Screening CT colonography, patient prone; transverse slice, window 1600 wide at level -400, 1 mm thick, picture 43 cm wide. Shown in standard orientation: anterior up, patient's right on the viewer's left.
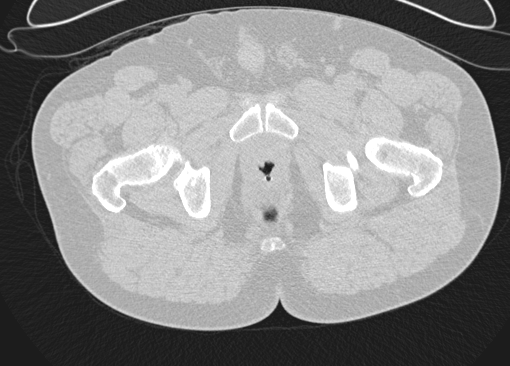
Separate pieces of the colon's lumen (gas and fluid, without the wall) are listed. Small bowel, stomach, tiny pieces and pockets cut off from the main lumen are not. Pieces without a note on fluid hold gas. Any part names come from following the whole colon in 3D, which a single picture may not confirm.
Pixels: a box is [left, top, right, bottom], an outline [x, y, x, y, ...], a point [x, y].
Level: about 16 cm below the top of the iliac crests. Colon lumen: one piece.
| Part | Side | Place | Width |
| --- | --- | --- | --- |
| rectum | near the midline | [260, 163, 273, 173] | 0.6 cm |